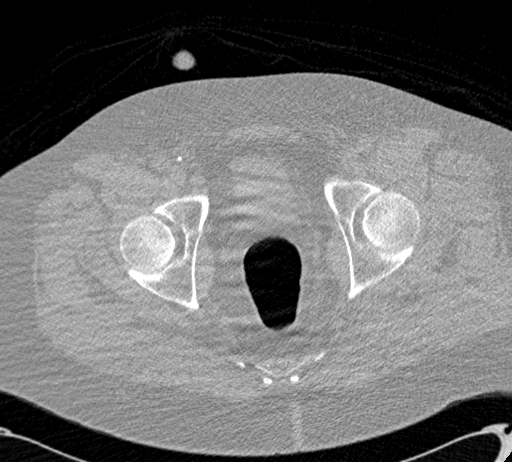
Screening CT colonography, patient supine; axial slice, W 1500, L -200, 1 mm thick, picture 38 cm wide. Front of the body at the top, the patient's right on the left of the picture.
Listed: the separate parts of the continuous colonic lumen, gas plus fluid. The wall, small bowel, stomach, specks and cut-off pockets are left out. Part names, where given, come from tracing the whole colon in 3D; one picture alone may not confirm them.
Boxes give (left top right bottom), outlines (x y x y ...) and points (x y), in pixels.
The slice lies about 14 cm below the iliac crests. The open lumen of the colon shows in one place.
| Part | Side | Place | Width | Content |
| --- | --- | --- | --- | --- |
| rectum | near the midline | (244 239 300 326) | 4.0 cm | gas only |
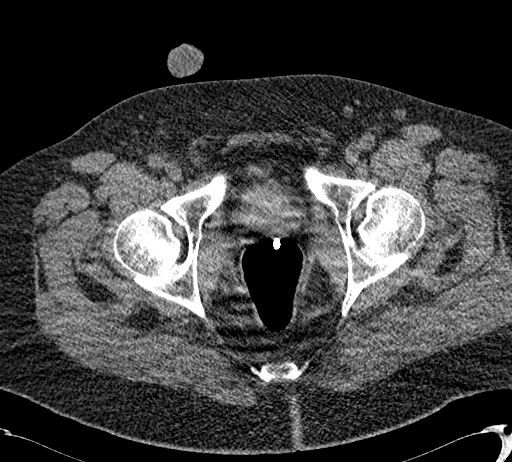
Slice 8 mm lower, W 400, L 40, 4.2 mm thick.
One piece of colon lumen.
| Part | Side | Place | Width | Content |
| --- | --- | --- | --- | --- |
| rectum | near the midline | (243 241 301 327) | 3.6 cm | gas, with bright residue at its wall |
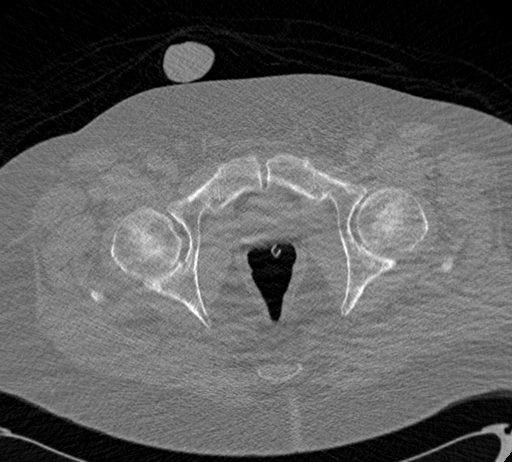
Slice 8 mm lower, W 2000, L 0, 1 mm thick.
One piece of colon lumen.
| Part | Side | Place | Width | Content |
| --- | --- | --- | --- | --- |
| rectum | near the midline | outline (278 245 281 247 284 245 286 249 287 246 291 246 295 258 291 264 289 280 281 297 279 315 277 319 273 319 268 302 253 278 253 269 249 263 248 254 255 249 260 252 268 249 277 259 284 249 277 247) | 2.6 cm | filled with gas |